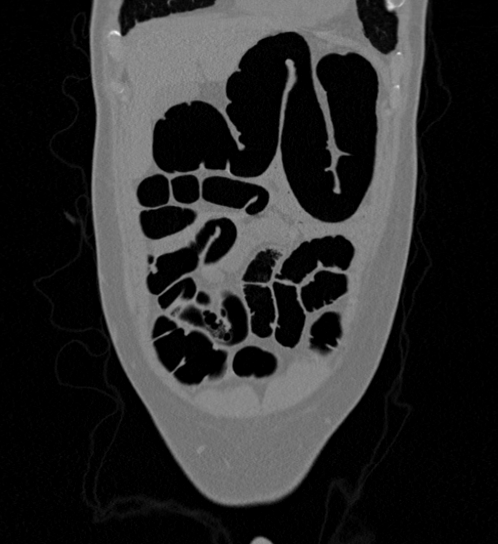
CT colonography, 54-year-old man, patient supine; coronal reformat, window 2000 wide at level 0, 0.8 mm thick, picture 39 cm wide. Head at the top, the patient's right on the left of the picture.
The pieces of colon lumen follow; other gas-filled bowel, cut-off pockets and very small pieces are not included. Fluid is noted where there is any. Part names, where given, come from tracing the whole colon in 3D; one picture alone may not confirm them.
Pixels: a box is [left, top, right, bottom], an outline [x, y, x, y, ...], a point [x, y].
4 separate pieces of colon lumen.
1. Colon, across the midline: outline [289, 32, 308, 47, 330, 156, 323, 170, 332, 173, 334, 194, 341, 193, 339, 158, 351, 154, 337, 146, 317, 66, 329, 54, 355, 53, 376, 75, 371, 176, 356, 209, 341, 220, 308, 212, 284, 168, 285, 111, 298, 77, 289, 57, 275, 152, 261, 173, 236, 175, 228, 159, 222, 169, 201, 161, 194, 169, 171, 172, 153, 155, 156, 123, 177, 104, 193, 101, 221, 115, 242, 151, 242, 133, 226, 111, 232, 102, 228, 79, 241, 71, 242, 57, 260, 40]; 4.5 cm wide.
2. Colon, on the patient's right: outline [160, 317, 174, 323, 177, 329, 182, 329, 185, 336, 192, 332, 200, 333, 211, 343, 212, 349, 224, 352, 225, 359, 220, 372, 210, 375, 208, 373, 198, 382, 181, 381, 174, 373, 186, 363, 186, 357, 183, 356, 177, 365, 169, 370, 161, 361, 154, 344, 156, 340, 173, 331, 170, 329, 153, 337, 155, 324]; 2.4 cm wide.
3. Colon, near the midline: [233, 346, 275, 376]; 2.1 cm wide.
4. Colon, on the patient's left: [311, 312, 340, 349]; 2.0 cm wide.